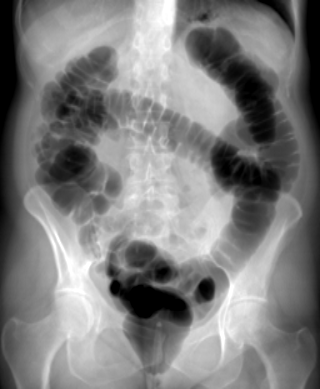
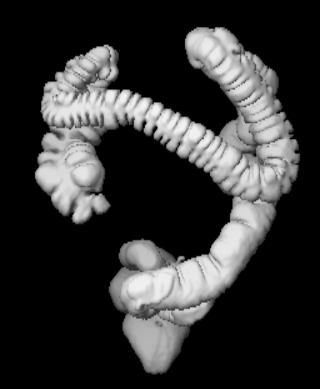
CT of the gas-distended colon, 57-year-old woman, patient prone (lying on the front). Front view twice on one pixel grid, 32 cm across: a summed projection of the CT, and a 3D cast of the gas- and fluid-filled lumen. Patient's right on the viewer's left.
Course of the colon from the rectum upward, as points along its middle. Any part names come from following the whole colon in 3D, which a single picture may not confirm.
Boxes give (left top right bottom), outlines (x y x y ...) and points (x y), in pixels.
Rectum: (153 364) to (141 330) to (166 314) to (157 302).
Rectosigmoid region: (157 302) to (130 282) to (162 268).
Sigmoid colon: (162 268) to (138 257) to (140 252) to (161 274) to (178 273) to (202 290) to (207 287) to (196 309) to (177 309) to (144 298) to (137 300) to (148 287) to (186 287) to (222 271) to (233 255).
Sigmoid-descending junction: (233 255) to (252 227) to (255 201) to (262 185).
Descending colon: (262 185) to (232 174) to (232 141) to (259 126) to (259 87) to (234 70) to (214 52).
Splenic flexure: (214 52) to (202 47) to (227 72) to (239 83).
Transverse colon: (239 83) to (261 113) to (277 150) to (271 182) to (233 170) to (204 147) to (171 127) to (136 109) to (97 108) to (59 112) to (71 86) to (77 78).
Right colic (hepatic) flexure: (77 78) to (104 65) to (89 89).
Ascending colon: (89 89) to (83 125) to (76 133).
Cecum-ascending junction: (76 133) to (68 164).
Cecum: (68 164) to (69 192).
Centerline length 178 cm. Lumen volume: 1,600 mL gas, under 10 mL fluid. The lumen is widest in the rectum (4.2 cm). Above the iliac crests, the splenic flexure rises 13 cm and the hepatic flexure 11 cm.